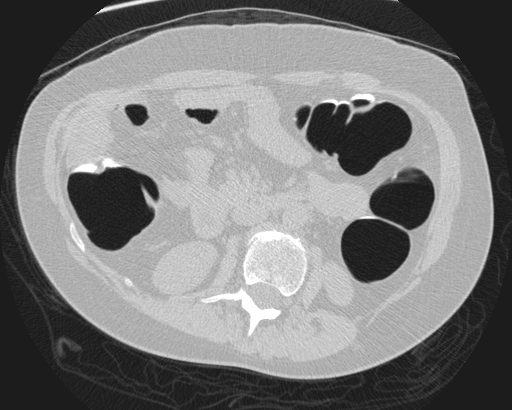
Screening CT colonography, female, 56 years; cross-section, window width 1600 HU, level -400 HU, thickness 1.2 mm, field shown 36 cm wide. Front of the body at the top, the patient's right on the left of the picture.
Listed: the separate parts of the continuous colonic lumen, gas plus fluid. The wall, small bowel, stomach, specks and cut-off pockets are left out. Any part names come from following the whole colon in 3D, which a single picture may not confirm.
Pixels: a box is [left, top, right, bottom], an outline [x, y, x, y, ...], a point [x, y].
Position: prone, as the fluid layers on the anterior side.
Level: about 8 cm above the iliac crests. 6 separate pieces of colon lumen.
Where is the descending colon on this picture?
On the patient's left, [342, 219, 409, 281], 4.2 cm wide, filled with gas.
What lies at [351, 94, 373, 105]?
Transverse colon, 0.8 cm wide, fluid fills about 65%, contrast-tagged, about 910 HU, up to 6 mm deep, fluid at [351, 94, 373, 102].
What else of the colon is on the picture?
Ascending colon near the hepatic flexure, on the patient's right, [68, 159, 157, 249], 4.8 cm wide, about 5% fluid, contrast-tagged, about 540 HU, fluid at [72, 159, 122, 174].
Transverse colon, on the patient's left, [297, 107, 309, 127], 0.7 cm wide, gas only.
Transverse colon, on the patient's left, [307, 99, 410, 174], 3.4 cm wide, under 5% fluid, tagged bright, near 570 HU, up to 6 mm deep, fluid at [323, 99, 345, 106].
Transverse colon, on the patient's left, outline [414, 170, 421, 172, 431, 182, 433, 200, 426, 218, 409, 229, 375, 214, 371, 209, 370, 199, 373, 193, 384, 185, 413, 182, 413, 178, 421, 174], 3.1 cm wide, filled with gas.